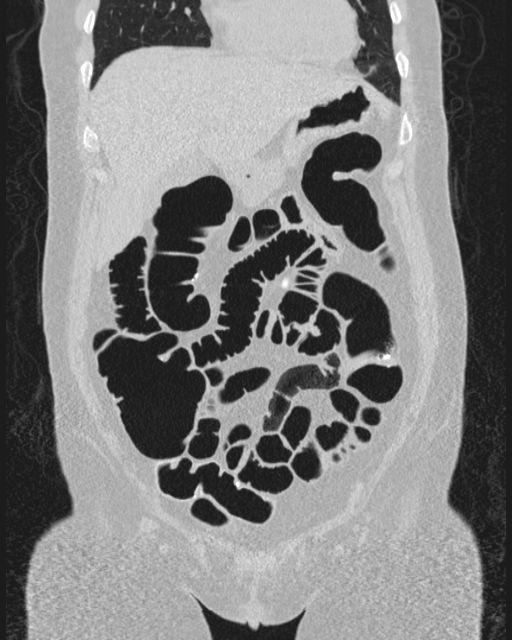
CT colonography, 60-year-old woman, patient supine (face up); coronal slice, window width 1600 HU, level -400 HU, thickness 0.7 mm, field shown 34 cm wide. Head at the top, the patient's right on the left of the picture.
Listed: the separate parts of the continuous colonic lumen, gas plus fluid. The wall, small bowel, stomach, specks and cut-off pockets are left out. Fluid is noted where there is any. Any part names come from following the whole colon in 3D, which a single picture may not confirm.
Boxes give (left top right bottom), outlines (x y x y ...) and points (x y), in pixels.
Colon lumen: 9 pieces.
1. Upper cecum or lowest ascending colon, on the patient's right: (94 330 114 348); 0.6 cm wide.
2. Cecum, on the patient's right: (98 332 204 457); 4.9 cm wide.
3. Transverse colon, on the patient's right: (148 254 209 330); 2.4 cm wide.
4. Transverse colon running into the hepatic flexure, on the patient's right: (154 176 231 252); 3.1 cm wide.
5. Left colic (splenic) flexure running into the transverse colon, on the patient's left: outline (351 133 369 135 377 142 378 162 368 169 360 166 334 170 331 178 336 182 351 179 367 190 383 236 372 250 350 240 342 223 323 219 302 187 305 165 315 148); 3.0 cm wide.
6. Transverse colon, on the patient's left: outline (334 273 348 275 367 285 385 305 391 336 388 337 389 341 383 342 384 346 387 343 384 352 372 348 350 354 347 329 353 318 345 318 323 301 323 287); 2.6 cm wide.
7. Transverse colon, on the patient's left: (347 365 401 402); 2.4 cm wide.
8. Sigmoid colon near the descending colon, on the patient's left: (355 427 369 441); 0.7 cm wide.
9. Sigmoid-descending junction, on the patient's left: (363 408 378 424); 1.0 cm wide.